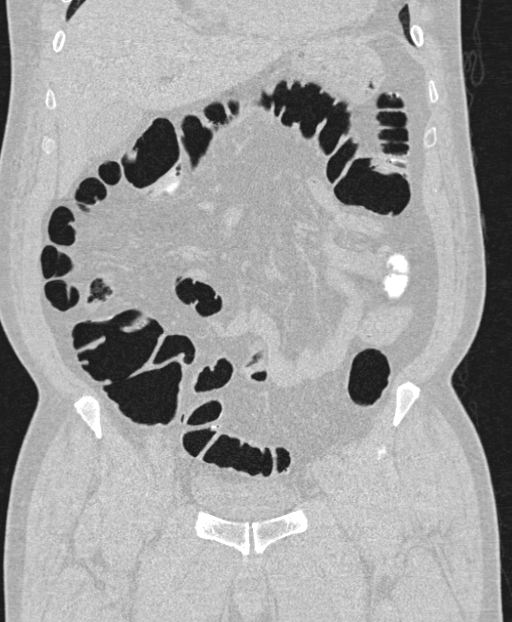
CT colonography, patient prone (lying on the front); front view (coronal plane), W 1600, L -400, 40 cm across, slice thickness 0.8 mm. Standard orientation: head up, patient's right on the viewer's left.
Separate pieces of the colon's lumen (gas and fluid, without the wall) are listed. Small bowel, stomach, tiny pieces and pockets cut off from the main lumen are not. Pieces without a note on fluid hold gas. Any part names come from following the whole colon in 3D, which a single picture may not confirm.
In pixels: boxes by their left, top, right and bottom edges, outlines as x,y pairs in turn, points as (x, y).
15 separate pieces of colon lumen.
Cecum, on the patient's right, at outline (127,310,138,314,129,324,120,326,120,331,135,332,154,320,162,332,146,361,126,378,173,362,180,367,176,405,166,423,139,422,126,415,104,388,113,382,109,378,95,379,83,368,89,361,79,360,78,355,95,349,106,336,102,334,75,347,75,327,80,323,106,323): 4.0 cm wide. Hepatic flexure, on the patient's right, at outline (156,119,166,119,172,125,177,143,177,158,154,181,143,187,136,187,127,178,122,160,125,158,124,161,128,163,136,160,138,148,133,149,137,140): 3.1 cm wide. Transverse colon near the hepatic flexure, on the patient's right, at outline (189,116,198,119,201,126,209,130,211,134,204,152,197,158,194,165,183,140,185,133,182,125,185,118): 1.9 cm wide. Sigmoid colon, on the patient's right, at outline (204,429,208,429,214,432,204,446,194,456,185,448,183,438,185,434,188,432): 1.6 cm wide. Sigmoid colon, on the patient's right, at outline (211,402,217,402,220,405,220,411,217,417,197,424,187,422,192,414,198,408): 1.4 cm wide. Sigmoid colon, near the midline, at outline (221,436,238,440,240,448,244,444,256,448,261,454,267,448,271,458,270,472,265,475,260,470,251,474,231,465,220,466,215,462,204,460,207,451): 2.2 cm wide. Transverse colon, near the midline, at (l=205, t=103, r=225, b=123): 1.3 cm wide. Transverse colon, on the patient's left, at outline (281,82,285,82,287,90,296,82,301,88,309,84,316,85,319,94,326,93,333,99,332,106,340,102,345,105,344,112,348,113,346,130,340,134,329,153,325,153,319,139,327,123,325,116,316,124,314,132,305,136,300,128,300,120,294,120,290,125,282,122,285,105,276,115,273,100,268,108,262,104,263,94,271,96): 2.6 cm wide. Sigmoid colon, on the patient's left, at (l=276, t=448, r=289, b=471): 0.9 cm wide. Transverse colon, on the patient's left, at outline (348,140,350,140,352,144,355,144,354,152,344,163,339,174,331,181,327,175,328,163,343,144): 1.2 cm wide. Transverse colon, on the patient's left, at outline (358,159,369,159,368,167,373,167,370,169,372,171,383,175,399,174,406,180,409,197,398,213,392,210,380,213,361,204,345,203,336,196,335,186): 3.0 cm wide. Sigmoid-descending junction, on the patient's left, at (l=348, t=349, r=389, b=404): 2.8 cm wide. Splenic flexure, on the patient's left, at (l=377, t=94, r=402, b=108): 0.9 cm wide. Splenic flexure running into the transverse colon, on the patient's left, at (l=377, t=112, r=407, b=153): 1.2 cm wide. Descending colon, on the patient's left, at (l=384, t=275, r=408, b=295): 1.5 cm wide, fluid-filled, almost no gas, tagged bright, near 530 HU.